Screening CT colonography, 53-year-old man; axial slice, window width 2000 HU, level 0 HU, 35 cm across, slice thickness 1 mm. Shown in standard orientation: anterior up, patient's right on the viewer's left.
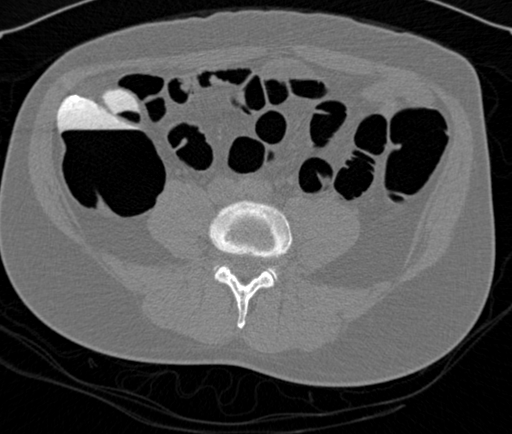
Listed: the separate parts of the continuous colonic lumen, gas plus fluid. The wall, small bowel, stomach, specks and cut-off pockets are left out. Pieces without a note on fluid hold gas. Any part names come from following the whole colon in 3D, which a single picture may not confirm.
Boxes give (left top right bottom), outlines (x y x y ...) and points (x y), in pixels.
The fluid lies against the front wall of the bowel, so the patient is prone.
Height: at the top of the iliac crests. The open lumen of the colon shows in 2 places.
| Part | Side | Place | Width | Content |
| --- | --- | --- | --- | --- |
| cecum | on the patient's right | (61 90 164 215) | 5.0 cm | 25% of it is fluid, contrast-tagged, about 690 HU, up to 30 mm deep, fluid at (61 90 134 133) |
| descending colon near the sigmoid colon | on the patient's left | (386 109 447 193) | 3.1 cm | gas |